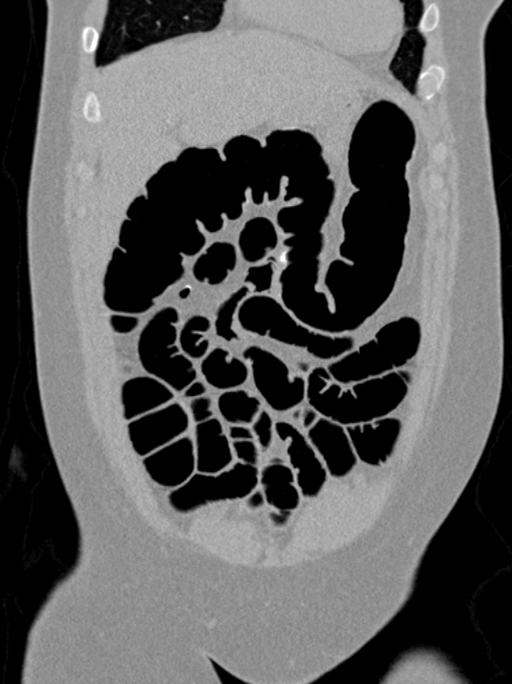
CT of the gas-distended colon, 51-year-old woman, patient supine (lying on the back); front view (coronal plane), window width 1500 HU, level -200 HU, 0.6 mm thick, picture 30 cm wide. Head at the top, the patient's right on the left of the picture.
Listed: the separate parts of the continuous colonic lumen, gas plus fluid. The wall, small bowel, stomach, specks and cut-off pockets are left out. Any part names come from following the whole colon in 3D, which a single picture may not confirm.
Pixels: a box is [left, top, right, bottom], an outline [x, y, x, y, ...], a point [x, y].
Colon lumen: 5 pieces.
1. Stretch from the transverse colon to the ascending colon, across the midline: outline [380, 101, 395, 105, 412, 126, 403, 172, 409, 209, 391, 290, 356, 327, 330, 331, 305, 323, 282, 297, 281, 276, 292, 262, 293, 247, 285, 240, 295, 233, 280, 226, 278, 214, 304, 201, 285, 200, 285, 174, 270, 200, 264, 190, 255, 202, 248, 185, 239, 215, 230, 219, 221, 212, 217, 230, 196, 217, 204, 242, 195, 253, 178, 253, 180, 276, 152, 297, 148, 308, 127, 312, 107, 305, 108, 266, 116, 248, 127, 252, 119, 243, 124, 221, 131, 220, 128, 209, 136, 198, 148, 198, 146, 184, 163, 165, 189, 147, 214, 149, 225, 161, 225, 146, 233, 138, 243, 135, 265, 147, 272, 132, 298, 130, 319, 145, 333, 187, 318, 231, 313, 290, 324, 295, 334, 314, 328, 270, 334, 261, 354, 264, 340, 250, 343, 214, 360, 190, 350, 175, 350, 143, 361, 117]; 3.8 cm wide; no fluid.
2. Ascending colon, on the patient's right: [112, 315, 135, 331]; 0.9 cm wide; gas only.
3. Cecum, on the patient's right: [123, 378, 171, 418]; 1.9 cm wide; filled with gas.
4. Cecum, on the patient's right: outline [174, 404, 178, 405, 186, 416, 184, 429, 144, 454, 140, 454, 131, 440, 130, 423, 138, 421, 144, 416, 165, 410]; 1.8 cm wide; filled with gas.
5. Cecum, on the patient's right: [144, 438, 192, 485]; 2.2 cm wide; filled with gas.